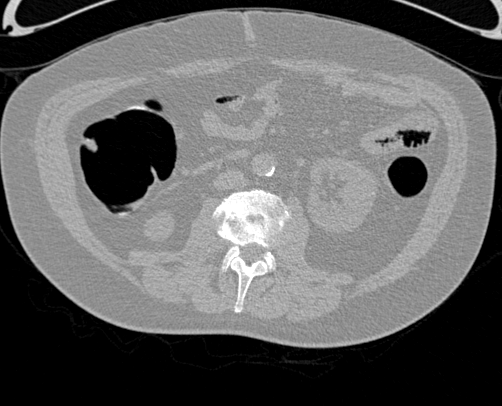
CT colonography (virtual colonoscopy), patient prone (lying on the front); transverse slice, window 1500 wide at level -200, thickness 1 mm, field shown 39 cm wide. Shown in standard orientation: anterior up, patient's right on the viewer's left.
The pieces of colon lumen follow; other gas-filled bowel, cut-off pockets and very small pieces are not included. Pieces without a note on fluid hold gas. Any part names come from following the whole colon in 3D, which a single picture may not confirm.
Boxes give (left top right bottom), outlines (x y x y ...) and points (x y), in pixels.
The slice lies about 5 cm above the iliac crests. 3 separate pieces of colon lumen.
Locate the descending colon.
On the patient's left, (388 157 426 196), 2.8 cm wide.
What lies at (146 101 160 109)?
Cecum, 0.5 cm wide.
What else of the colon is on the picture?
Ascending colon, on the patient's right, (81 110 175 211), 4.8 cm wide, gas, with bright residue at its wall.